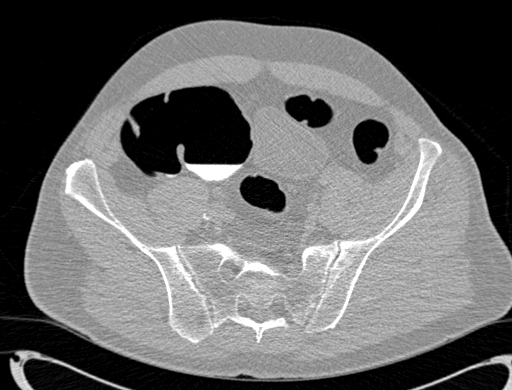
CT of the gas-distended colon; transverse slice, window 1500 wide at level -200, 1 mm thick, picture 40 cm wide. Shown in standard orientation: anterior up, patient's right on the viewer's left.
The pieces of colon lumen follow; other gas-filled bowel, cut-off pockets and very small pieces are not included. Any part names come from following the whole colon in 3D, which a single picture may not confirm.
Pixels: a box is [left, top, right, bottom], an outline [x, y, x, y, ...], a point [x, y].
Position: supine (face up), as the fluid layers on the posterior side.
Level: about 8 cm below the iliac crests. The open lumen of the colon shows in 4 places.
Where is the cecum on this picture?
On the patient's right, [121, 87, 251, 180], 5.2 cm wide, fluid fills about 10%, contrast-tagged, about 750 HU, up to 15 mm deep, fluid at [186, 162, 242, 180].
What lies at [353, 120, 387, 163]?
Sigmoid-descending junction, 2.2 cm wide, gas only.
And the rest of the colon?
Sigmoid colon, near the midline, [240, 176, 284, 211], 2.2 cm wide, filled with gas.
Sigmoid colon, on the patient's left, [286, 95, 331, 126], 1.9 cm wide, filled with gas.